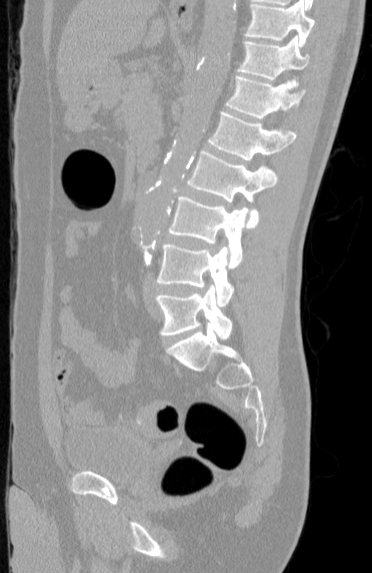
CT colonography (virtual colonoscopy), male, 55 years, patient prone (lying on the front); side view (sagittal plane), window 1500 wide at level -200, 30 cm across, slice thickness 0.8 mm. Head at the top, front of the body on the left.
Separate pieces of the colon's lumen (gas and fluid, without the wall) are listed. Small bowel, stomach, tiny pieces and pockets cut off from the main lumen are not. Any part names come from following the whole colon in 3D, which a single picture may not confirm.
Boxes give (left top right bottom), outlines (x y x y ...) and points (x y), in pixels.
The plane lies 1 cm left of the midline. The open lumen of the colon shows in 4 places.
| Part | Place | Width | Content |
| --- | --- | --- | --- |
| transverse colon | (62 150 114 209) | 4.2 cm | filled with gas |
| sigmoid colon | (158 406 176 430) | 1.6 cm | gas-filled, no fluid |
| rectum | (162 458 211 494) | 2.8 cm | gas-filled, no fluid |
| rectum near the sigmoid colon | (185 403 244 468) | 3.3 cm | gas-filled, no fluid |